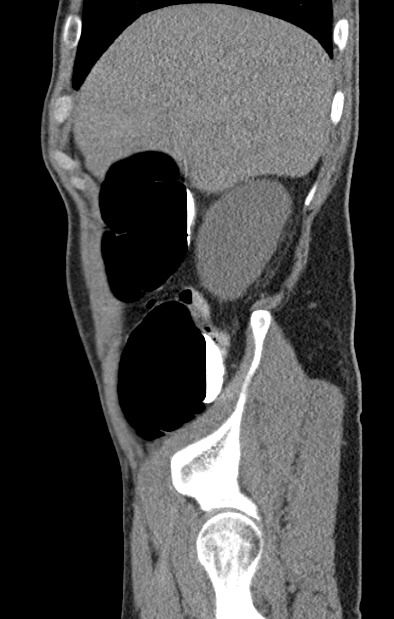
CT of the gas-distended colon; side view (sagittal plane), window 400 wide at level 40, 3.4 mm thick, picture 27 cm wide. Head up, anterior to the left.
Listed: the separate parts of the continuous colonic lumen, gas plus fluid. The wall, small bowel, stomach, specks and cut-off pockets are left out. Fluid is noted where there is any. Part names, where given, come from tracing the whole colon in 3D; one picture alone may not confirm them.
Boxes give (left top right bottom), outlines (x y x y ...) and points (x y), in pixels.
The fluid lies against the posterior wall of the bowel, so the patient is supine.
The plane lies 10 cm right of the midline. 2 separate pieces of colon lumen.
Ascending colon near the right colic (hepatic) flexure at (101 155 192 299): 4.5 cm wide, a little fluid, tagged (810 HU), up to 5 mm deep, fluid at (185 189 192 240). Cecum at (120 303 223 435): 6.2 cm wide, fluid fills about 10%, tagged bright, near 990 HU, up to 15 mm deep, fluid at (202 335 223 401).